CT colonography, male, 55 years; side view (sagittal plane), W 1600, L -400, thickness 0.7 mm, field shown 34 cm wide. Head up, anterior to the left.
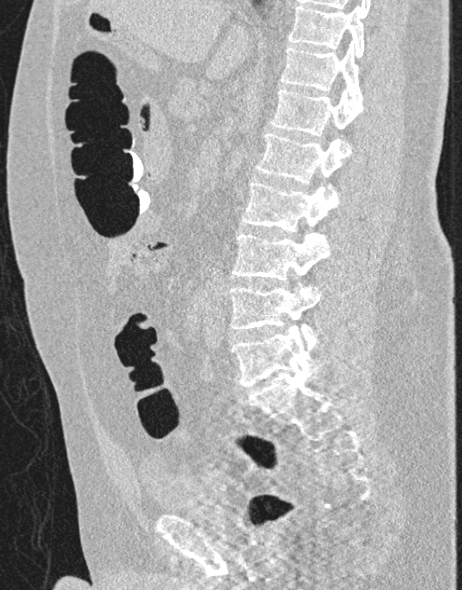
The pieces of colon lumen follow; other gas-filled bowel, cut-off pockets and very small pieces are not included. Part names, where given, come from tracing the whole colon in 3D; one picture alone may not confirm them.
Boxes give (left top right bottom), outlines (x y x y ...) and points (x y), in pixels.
Patient supine (face up): fluid settles along the posterior wall.
The plane lies 1 cm right of the midline. Colon lumen: 5 pieces.
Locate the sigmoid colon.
Outline (136 314 145 317 138 322 136 320 136 326 143 330 153 328 155 331 156 340 149 345 154 354 149 359 158 366 162 379 161 383 138 391 135 389 137 382 130 378 135 367 123 364 115 345 117 335 124 329 130 317), 2.5 cm wide, gas-filled, no fluid; (138 389 178 437), 2.7 cm wide, gas only.
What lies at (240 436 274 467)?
Rectum near the sigmoid colon, 1.6 cm wide, filled with gas.
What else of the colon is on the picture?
Transverse colon, outline (87 52 103 55 114 68 114 83 128 114 127 122 119 127 126 128 134 139 133 146 121 150 137 156 142 170 135 183 149 197 131 227 112 236 103 235 92 226 78 200 75 180 88 176 74 170 72 151 87 142 73 141 71 135 75 131 69 130 66 123 71 102 80 99 69 95 70 87 78 83 71 80 74 60), 4.3 cm wide, 5% of it is fluid, tagged bright, near 1530 HU, fluid at (127 152 149 214).
Rectum, outline (264 495 276 497 279 500 290 504 292 507 274 519 265 519 262 522 254 523 251 520 250 513 252 511 250 508 255 504 252 502 252 500 255 497), 1.8 cm wide, gas-filled, no fluid.